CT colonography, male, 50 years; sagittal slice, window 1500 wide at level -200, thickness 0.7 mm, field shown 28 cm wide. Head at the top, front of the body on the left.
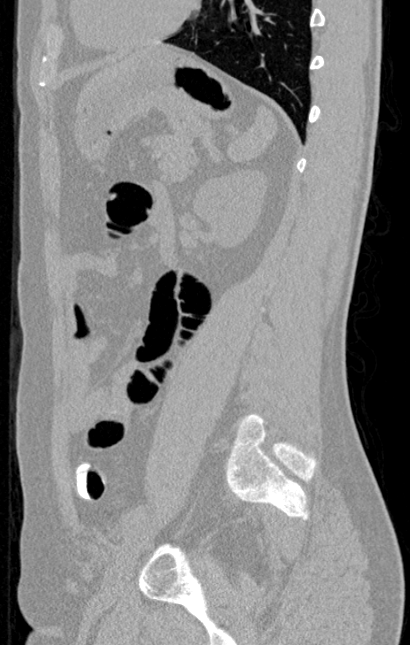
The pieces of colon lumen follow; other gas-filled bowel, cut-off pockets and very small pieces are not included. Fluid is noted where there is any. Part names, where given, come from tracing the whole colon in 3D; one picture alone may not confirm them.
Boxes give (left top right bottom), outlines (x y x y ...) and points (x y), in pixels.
Position: prone (lying on the front), as the fluid layers on the anterior side.
The plane lies 5 cm left of the midline. 2 separate pieces of colon lumen.
Sigmoid colon at (76 464 103 498): 1.8 cm wide, 55% of it is fluid, tagged (1030 HU), up to 11 mm deep, fluid at (76 464 91 498). Transverse colon at (107 183 151 232): 2.3 cm wide.